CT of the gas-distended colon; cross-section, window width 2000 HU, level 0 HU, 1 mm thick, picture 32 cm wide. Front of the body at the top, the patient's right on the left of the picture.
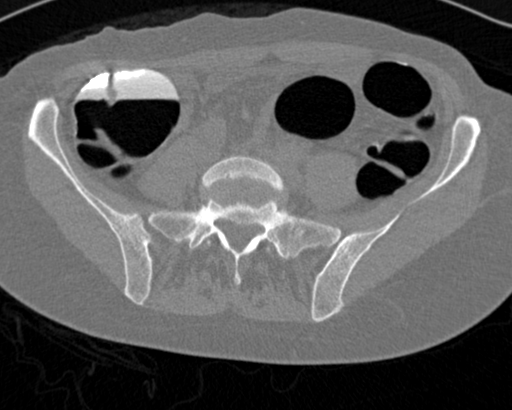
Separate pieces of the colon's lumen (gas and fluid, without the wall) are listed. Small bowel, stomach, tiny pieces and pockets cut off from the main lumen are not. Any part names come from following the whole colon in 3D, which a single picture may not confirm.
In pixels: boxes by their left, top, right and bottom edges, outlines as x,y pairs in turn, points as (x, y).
Position: prone (face down), as the fluid layers on the anterior side.
Level: about 5 cm below the iliac crests. Colon lumen: 6 pieces.
1. Cecum, on the patient's right: (l=75, t=68, r=179, b=155); 4.1 cm wide; fluid fills about 40%, contrast-tagged, about 630 HU, up to 22 mm deep, fluid at (l=113, t=68, r=179, b=102) and (l=76, t=71, r=108, b=102).
2. Cecum-ascending junction, on the patient's right: outline (80,145,97,149,99,148,111,155,114,161,112,163,102,166,93,165,84,160,79,153,78,147); 1.1 cm wide; gas only.
3. Sigmoid colon, on the patient's left: (l=275, t=76, r=354, b=138); 3.8 cm wide; gas-filled, no fluid.
4. Sigmoid-descending junction, on the patient's left: outline (371,162,403,180,403,183,390,193,373,197,364,196,358,190,357,178,359,171); 1.9 cm wide; gas only.
5. Sigmoid colon, on the patient's left: (l=363, t=62, r=430, b=116); 3.0 cm wide; gas-filled, no fluid.
6. Sigmoid-descending junction, on the patient's left: outline (390,142,404,144,414,142,423,143,427,148,428,157,420,171,413,175,407,175,396,164,383,158,374,157,368,153,368,149,374,147,376,152,380,154); 1.9 cm wide; filled with gas.